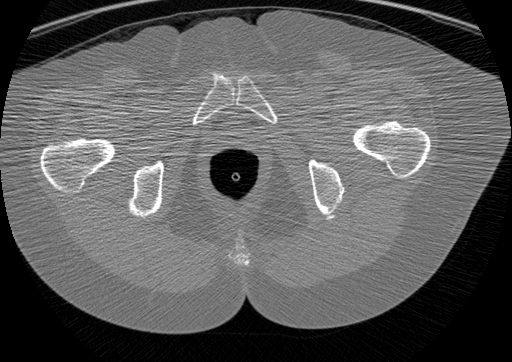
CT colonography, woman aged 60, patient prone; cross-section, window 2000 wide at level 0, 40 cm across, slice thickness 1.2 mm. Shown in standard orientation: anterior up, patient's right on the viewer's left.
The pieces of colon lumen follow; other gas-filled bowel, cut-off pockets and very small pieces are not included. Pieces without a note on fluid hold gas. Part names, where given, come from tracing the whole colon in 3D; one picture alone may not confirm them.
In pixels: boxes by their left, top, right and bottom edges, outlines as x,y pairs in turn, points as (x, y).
The slice lies about 17 cm below the iliac crests. The open lumen of the colon shows in one place.
1. Rectum, near the midline: (l=210, t=150, r=257, b=198); 3.3 cm wide; gas, with bright residue at its wall.